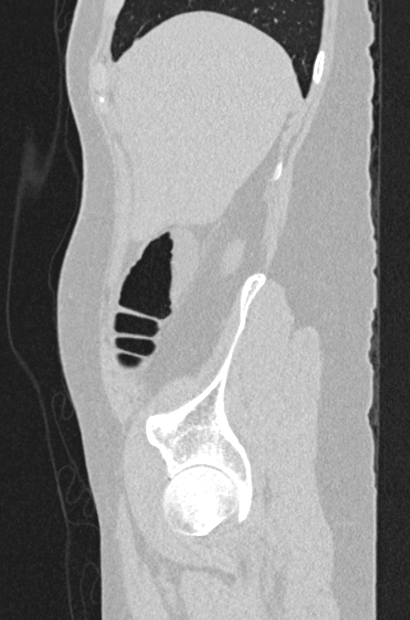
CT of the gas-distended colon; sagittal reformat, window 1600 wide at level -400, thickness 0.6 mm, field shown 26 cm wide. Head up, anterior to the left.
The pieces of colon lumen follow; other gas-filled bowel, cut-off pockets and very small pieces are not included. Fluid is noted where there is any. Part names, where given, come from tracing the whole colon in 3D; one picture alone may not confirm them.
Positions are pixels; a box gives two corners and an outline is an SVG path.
The fluid lies against the back wall of the bowel, so the patient is supine (lying on the back).
The plane lies 11 cm right of the midline. Colon lumen: 4 pieces.
1. Ascending colon: x1=115 y1=314 x2=157 y2=335; 1.1 cm wide.
2. Ascending colon near the cecum: x1=116 y1=338 x2=153 y2=354; 1.0 cm wide.
3. Ascending colon: outline M172 229H188L197 242L200 262L187 289L168 291L170 312L163 318L120 304L122 288L133 266L152 241Z; 3.4 cm wide; 35% of it is fluid, untagged (10 HU), up to 20 mm deep, fluid at x1=169 y1=229 x2=200 y2=290.
4. Ascending colon near the cecum: x1=119 y1=354 x2=138 y2=364; 0.6 cm wide.